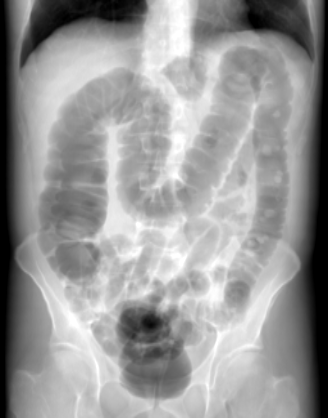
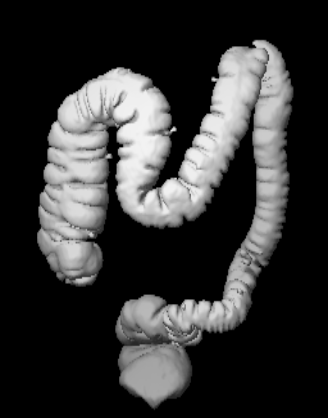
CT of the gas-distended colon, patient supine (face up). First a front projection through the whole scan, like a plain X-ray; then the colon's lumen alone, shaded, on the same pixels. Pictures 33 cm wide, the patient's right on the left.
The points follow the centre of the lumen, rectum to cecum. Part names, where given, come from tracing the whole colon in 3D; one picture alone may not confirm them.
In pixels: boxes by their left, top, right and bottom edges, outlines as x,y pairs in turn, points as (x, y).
Rectum: (149, 399) -> (148, 376) -> (135, 358) -> (141, 339).
Rectosigmoid region: (141, 339) -> (138, 329) -> (140, 316).
Sigmoid colon: (140, 316) -> (162, 324) -> (186, 340) -> (178, 321) -> (212, 319) -> (237, 301) -> (238, 292).
Junction of the sigmoid and descending colon: (238, 292) -> (243, 266) -> (265, 240) -> (269, 220).
Descending colon: (269, 220) -> (273, 183) -> (269, 145) -> (273, 106) -> (270, 78).
Left colic (splenic) flexure: (270, 78) -> (241, 59) -> (240, 77).
Transverse colon: (240, 77) -> (231, 110) -> (217, 146) -> (199, 180) -> (174, 207) -> (137, 205) -> (138, 167) -> (147, 130) -> (139, 104).
Hepatic flexure: (139, 104) -> (104, 96) -> (84, 113).
Ascending colon: (84, 113) -> (78, 150) -> (78, 178).
Cecum-ascending junction: (78, 178) -> (75, 215).
Cecum: (75, 215) -> (71, 253).
Length along the centre, lowest rectum to cecum: 126 cm. It holds 1,620 mL of gas and 60 mL of fluid. Widest in the cecum-ascending junction, 4.3 cm. Above the iliac crests, the splenic flexure rises 17 cm and the hepatic flexure 13 cm.